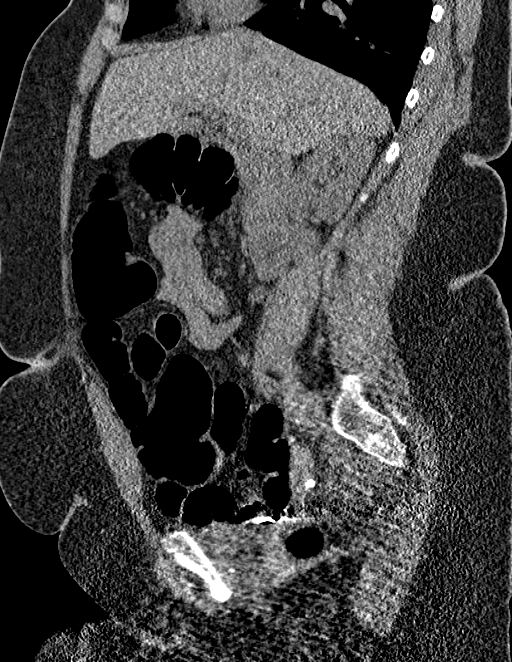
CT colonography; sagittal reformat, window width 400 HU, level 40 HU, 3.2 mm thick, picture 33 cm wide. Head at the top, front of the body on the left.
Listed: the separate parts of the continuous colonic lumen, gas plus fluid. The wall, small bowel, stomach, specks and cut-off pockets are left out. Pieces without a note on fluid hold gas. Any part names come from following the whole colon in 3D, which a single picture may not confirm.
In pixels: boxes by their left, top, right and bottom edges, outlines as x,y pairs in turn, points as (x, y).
The fluid lies against the posterior wall of the bowel, so the patient is supine.
The plane lies 4 cm right of the midline. Colon lumen: 7 pieces.
Colonic loop at (l=73, t=201, r=155, b=319): 3.2 cm wide. Colonic loop at (l=94, t=185, r=110, b=196): 0.7 cm wide. Colonic loop at outline (181,354,194,359,210,382,208,421,195,441,198,446,207,446,212,459,205,474,194,481,164,470,155,474,143,459,146,443,135,444,132,437,132,432,156,410,161,382,172,359): 3.3 cm wide. Colonic loop at outline (159,136,172,139,172,152,177,150,181,137,196,141,197,163,208,149,216,149,230,158,230,174,222,187,232,187,212,213,211,209,207,210,206,202,184,201,187,187,179,192,173,180,169,182,173,192,171,200,165,199,160,190,157,195,153,194,136,170,137,153): 2.5 cm wide. Colonic loop at (l=213, t=383, r=243, b=446): 1.7 cm wide, almost all gas. Colonic loop at outline (267,406,276,408,278,413,277,434,268,440,271,445,279,442,281,445,283,441,284,476,301,481,305,489,301,498,294,498,291,492,286,490,285,499,282,501,284,504,278,509,269,503,264,490,266,485,271,480,278,479,282,472,275,468,255,468,246,458,250,449,254,418): 1.8 cm wide, about 15% fluid, untagged (60 HU), up to 13 mm deep, fluid at (l=285, t=476, r=305, b=498). Rectum at (l=291, t=531, r=319, b=553): 1.2 cm wide.